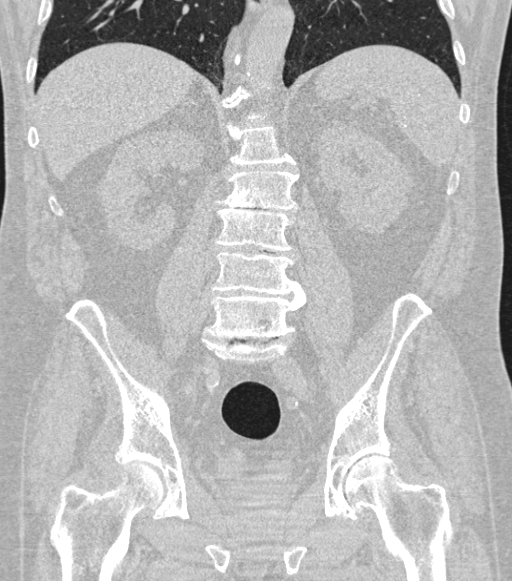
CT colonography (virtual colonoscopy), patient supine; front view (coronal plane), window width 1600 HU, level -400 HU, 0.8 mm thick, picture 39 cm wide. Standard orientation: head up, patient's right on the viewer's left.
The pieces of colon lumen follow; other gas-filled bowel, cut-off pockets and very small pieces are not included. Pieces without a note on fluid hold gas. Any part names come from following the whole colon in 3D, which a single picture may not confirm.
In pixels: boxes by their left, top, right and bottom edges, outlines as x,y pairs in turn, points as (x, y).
Colon lumen: one piece.
Upper rectum or lowest sigmoid colon, near the midline, at (l=222, t=382, r=279, b=438): 4.1 cm wide.